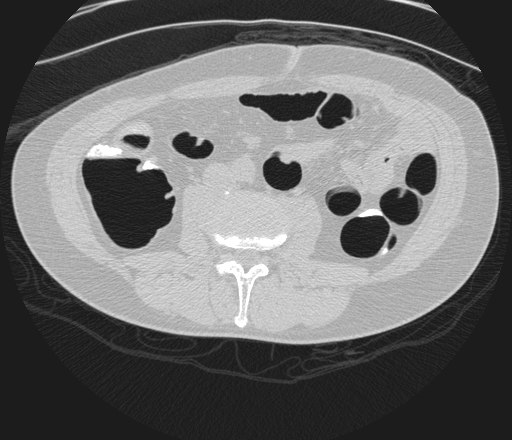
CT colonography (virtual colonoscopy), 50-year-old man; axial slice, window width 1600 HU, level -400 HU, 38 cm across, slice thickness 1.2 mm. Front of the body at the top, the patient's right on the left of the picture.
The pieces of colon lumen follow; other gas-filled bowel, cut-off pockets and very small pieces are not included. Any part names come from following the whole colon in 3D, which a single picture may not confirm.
Pixels: a box is [left, top, right, bottom], an outline [x, y, x, y, ...], a point [x, y].
Patient prone: fluid settles along the front wall.
Level: about 4 cm above the top of the iliac crests. The open lumen of the colon shows in 2 places.
Cecum, on the patient's right, at [82, 144, 174, 247]: 5.0 cm wide, 10% of it is fluid, contrast-tagged, about 470 HU, up to 13 mm deep, fluid at [83, 144, 134, 160] and [142, 161, 158, 170]. Descending colon, on the patient's left, at [341, 210, 388, 256]: 3.0 cm wide, fluid fills about 10%, tagged bright, near 1250 HU, up to 6 mm deep, fluid at [358, 210, 381, 217].